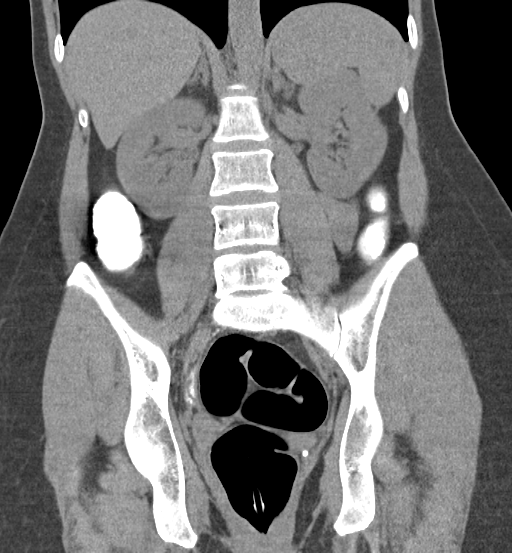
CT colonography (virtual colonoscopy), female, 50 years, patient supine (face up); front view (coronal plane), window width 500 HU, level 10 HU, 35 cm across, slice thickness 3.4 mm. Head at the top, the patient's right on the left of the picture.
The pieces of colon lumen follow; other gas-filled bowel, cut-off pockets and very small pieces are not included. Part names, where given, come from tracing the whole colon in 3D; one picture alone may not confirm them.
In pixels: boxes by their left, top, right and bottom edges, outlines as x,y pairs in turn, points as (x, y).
Colon lumen: 7 pieces.
Ascending colon near the cecum, on the patient's right, at (l=93, t=192, r=140, b=268): 3.1 cm wide, filled with fluid, tagged bright, near 1350 HU. Rectosigmoid region, near the midline, at (l=201, t=337, r=253, b=413): 2.9 cm wide, filled with gas. Rectum, near the midline, at outline (237,427,253,427,276,438,284,447,272,446,273,453,287,455,295,466,287,497,279,511,270,516,265,531,234,508,212,460,217,442) (without the non-lumen island at outline (251,471,255,472,257,478,256,479,260,485,263,499,267,507,265,510,262,523,258,521,254,512,250,511,252,508,250,491)): 3.1 cm wide, gas only. Sigmoid colon, on the patient's left, at outline (302,371,318,381,325,396,325,413,317,426,311,429,293,429,246,416,245,405,252,396,261,392,284,396,297,407,301,407,305,395,301,391,293,391,293,387): 2.0 cm wide, gas only. Sigmoid colon, near the midline, at (l=249, t=345, r=297, b=385): 2.6 cm wide, filled with gas. Descending colon near the sigmoid colon, on the patient's left, at (l=359, t=219, r=386, b=259): 1.7 cm wide, fluid-filled, almost no gas, contrast-tagged, about 690 HU. Descending colon, on the patient's left, at (l=368, t=191, r=386, b=210): 1.2 cm wide, filled with fluid, tagged (550 HU).